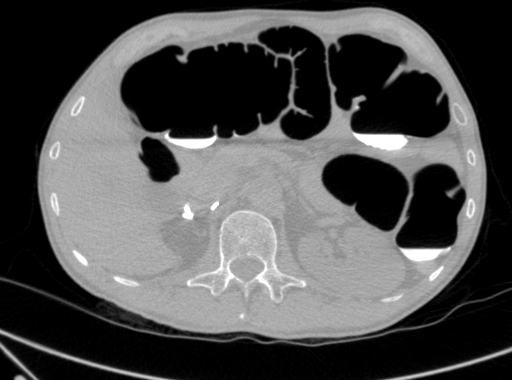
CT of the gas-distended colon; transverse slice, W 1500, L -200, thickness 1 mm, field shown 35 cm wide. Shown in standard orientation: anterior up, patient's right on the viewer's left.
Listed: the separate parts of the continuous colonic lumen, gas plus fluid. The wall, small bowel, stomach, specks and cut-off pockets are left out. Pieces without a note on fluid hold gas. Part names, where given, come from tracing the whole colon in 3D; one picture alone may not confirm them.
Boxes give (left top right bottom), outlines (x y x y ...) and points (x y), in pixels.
Patient supine (lying on the back): fluid settles along the back wall.
Height: about 12 cm above the top of the iliac crests. Colon lumen: 4 pieces.
Transverse colon, on the patient's right, at (121 43 290 148): 5.2 cm wide, under 5% fluid, contrast-tagged, about 1050 HU, up to 10 mm deep, fluid at (169 134 216 148). Descending colon, on the patient's left, at (323 155 407 229): 3.6 cm wide. Transverse colon, on the patient's left, at outline (350 35 368 36 403 52 404 58 384 81 383 88 401 74 415 71 431 76 440 87 435 104 446 96 447 124 429 136 406 133 404 145 397 149 366 144 353 136 353 115 367 97 355 95 348 108 341 107 329 67 329 48 333 45 338 52 342 47 339 39): 3.8 cm wide, about 10% fluid, tagged (1010 HU), up to 14 mm deep, fluid at (352 130 405 149). Descending colon, on the patient's left, at (397 165 464 262): 3.4 cm wide, about 15% fluid, contrast-tagged, about 740 HU, up to 12 mm deep, fluid at (401 245 450 262).